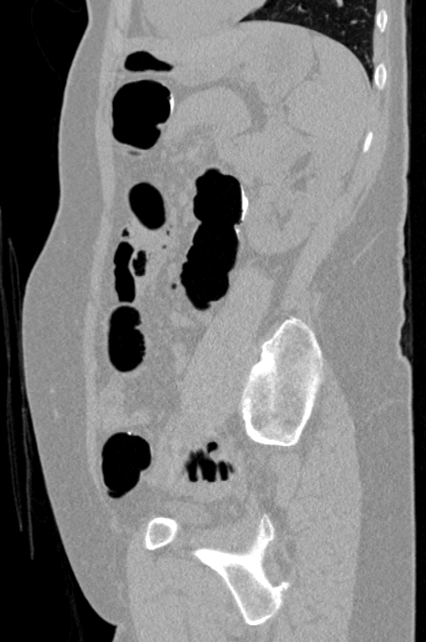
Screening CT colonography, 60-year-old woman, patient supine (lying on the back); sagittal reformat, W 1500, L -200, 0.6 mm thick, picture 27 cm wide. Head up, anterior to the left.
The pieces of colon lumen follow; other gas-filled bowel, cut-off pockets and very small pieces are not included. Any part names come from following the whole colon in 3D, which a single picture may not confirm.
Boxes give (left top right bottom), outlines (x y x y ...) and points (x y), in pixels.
The plane lies 6 cm left of the midline. The open lumen of the colon shows in 6 places.
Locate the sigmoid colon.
(102 433 149 496), 2.7 cm wide, gas only; outline (197 453 202 453 202 456 205 460 209 460 214 463 215 470 213 480 210 481 205 479 202 468 198 462 196 463 194 475 196 480 190 479 189 470 187 466 193 460 192 456 196 457), 0.9 cm wide, gas-filled, no fluid.
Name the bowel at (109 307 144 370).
Transverse colon, 2.2 cm wide, gas only.
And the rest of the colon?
Transverse colon, (113 80 169 148), 3.2 cm wide, gas, with bright residue at its wall.
Transverse colon, (130 184 164 228), 2.0 cm wide, no fluid.
Descending colon, outline (209 170 233 177 244 191 247 206 243 223 237 221 232 226 238 238 232 266 226 272 225 293 200 309 189 298 181 274 202 224 194 213 196 182), 3.2 cm wide, a little fluid, tagged (560 HU), up to 6 mm deep, fluid at (238 189 247 221).